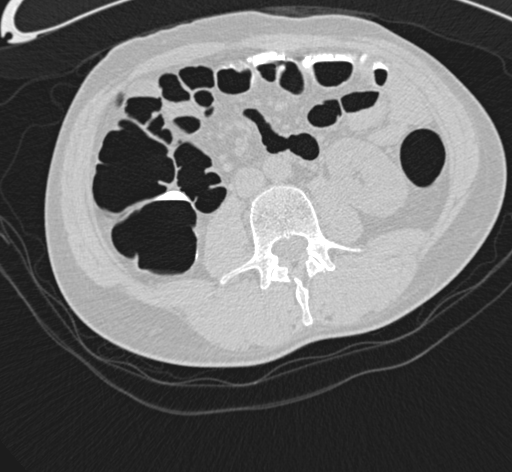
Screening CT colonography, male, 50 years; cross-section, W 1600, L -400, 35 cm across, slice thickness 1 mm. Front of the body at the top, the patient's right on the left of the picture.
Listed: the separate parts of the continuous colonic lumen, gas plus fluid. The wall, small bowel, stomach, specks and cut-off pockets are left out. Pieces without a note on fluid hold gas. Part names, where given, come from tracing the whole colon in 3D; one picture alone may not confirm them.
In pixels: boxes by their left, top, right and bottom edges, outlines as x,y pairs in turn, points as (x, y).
Patient prone (lying on the front): fluid settles along the front wall.
Height: about 2 cm above the top of the iliac crests. Colon lumen: 3 pieces.
1. Transverse colon, on the patient's right: (l=93, t=120, r=173, b=211); 4.1 cm wide.
2. Ascending colon, on the patient's right: (l=112, t=191, r=195, b=272); 4.2 cm wide; fluid fills about 5%, tagged bright, near 1360 HU, up to 7 mm deep, fluid at (l=158, t=191, r=186, b=200).
3. Descending colon, on the patient's left: (l=401, t=129, r=444, b=186); 3.0 cm wide.